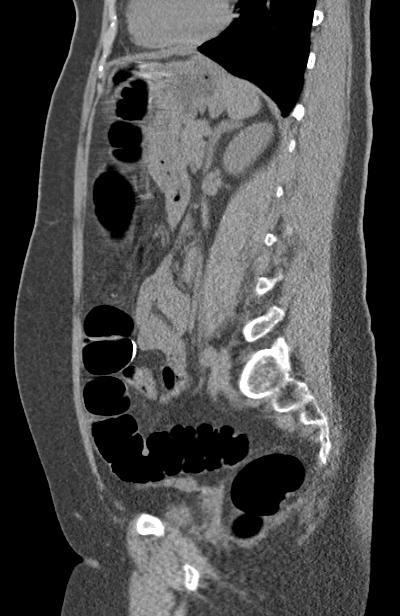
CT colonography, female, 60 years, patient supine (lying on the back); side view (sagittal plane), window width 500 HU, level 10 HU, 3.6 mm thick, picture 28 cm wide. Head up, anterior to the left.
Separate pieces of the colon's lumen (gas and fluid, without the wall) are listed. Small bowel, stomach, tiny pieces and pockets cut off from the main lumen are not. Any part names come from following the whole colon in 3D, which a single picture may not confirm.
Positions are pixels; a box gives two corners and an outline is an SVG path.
The plane lies 4 cm left of the midline. The open lumen of the colon shows in 10 places.
| Part | Place | Width | Content |
| --- | --- | --- | --- |
| loop of colon | x1=84 y1=340 x2=131 y2=373 | 2.2 cm | gas-filled; some tagged residue lies along the wall |
| loop of colon | x1=85 y1=306 x2=129 y2=335 | 1.9 cm | no fluid |
| loop of colon | x1=85 y1=377 x2=127 y2=413 | 2.3 cm | gas-filled, no fluid |
| loop of colon | outline M123 416L134 421L135 429L128 436L140 437L139 454L145 458L151 453L147 443L152 435L166 432V439L173 441V430L177 427L191 428L192 440L201 437L202 426L210 427L209 433L217 436L227 427L231 439L245 438V453L233 463L220 455L218 465L211 469L209 456L203 453L198 471L186 470L188 458L183 455L173 473L164 467L157 479H123L114 471V462L100 451L94 434L97 423Z | 2.3 cm | no fluid |
| loop of colon | x1=96 y1=175 x2=130 y2=226 | 2.4 cm | no fluid |
| loop of colon | x1=111 y1=123 x2=138 y2=145 | 1.5 cm | gas only |
| loop of colon | x1=119 y1=89 x2=144 y2=118 | 1.4 cm | gas-filled, no fluid |
| loop of colon | x1=119 y1=150 x2=135 y2=157 | 0.5 cm | gas-filled, no fluid |
| loop of colon | x1=233 y1=455 x2=302 y2=514 | 3.3 cm | filled with gas |
| rectum | x1=238 y1=518 x2=254 y2=532 | 0.8 cm | gas-filled, no fluid |